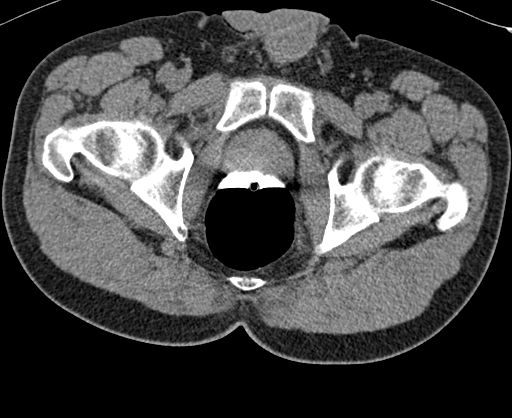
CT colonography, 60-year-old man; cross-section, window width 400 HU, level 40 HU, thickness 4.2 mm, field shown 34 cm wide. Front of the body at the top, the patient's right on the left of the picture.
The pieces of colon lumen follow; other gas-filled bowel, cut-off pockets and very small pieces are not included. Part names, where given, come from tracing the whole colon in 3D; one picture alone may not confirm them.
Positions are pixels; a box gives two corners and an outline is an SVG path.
Patient prone (lying on the front): fluid settles along the anterior wall.
The slice lies about 15 cm below the iliac crests. The open lumen of the colon shows in one place.
1. Rectum, near the midline: x1=207 y1=172 x2=291 y2=268; 4.8 cm wide; 15% of it is fluid, tagged (1030 HU), up to 13 mm deep, fluid at x1=219 y1=172 x2=249 y2=191 and x1=258 y1=173 x2=286 y2=191.